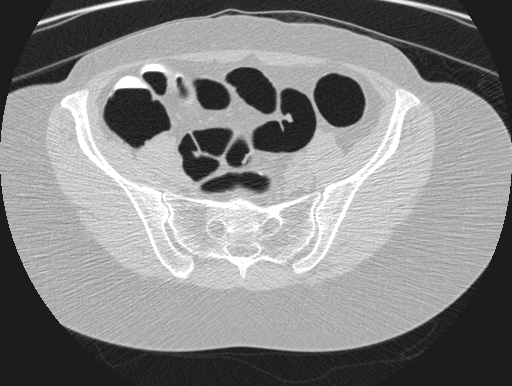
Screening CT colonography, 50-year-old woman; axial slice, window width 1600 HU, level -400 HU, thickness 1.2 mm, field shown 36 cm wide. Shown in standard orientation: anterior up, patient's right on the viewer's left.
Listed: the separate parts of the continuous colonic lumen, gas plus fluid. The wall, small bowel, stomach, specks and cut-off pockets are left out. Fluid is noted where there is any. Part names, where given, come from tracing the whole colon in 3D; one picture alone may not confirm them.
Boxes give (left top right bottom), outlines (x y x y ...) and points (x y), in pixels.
Position: prone (face down), as the fluid layers on the anterior side.
Level: about 6 cm below the iliac crests. 3 separate pieces of colon lumen.
1. Cecum, on the patient's right: outline (128 76 138 79 145 86 150 100 158 101 169 123 168 129 146 138 138 146 131 145 112 129 104 116 108 100 114 96 115 86); 3.3 cm wide; 10% of it is fluid, tagged (860 HU), up to 11 mm deep, fluid at (115 76 145 91).
2. Sigmoid colon, near the midline: outline (244 173 251 173 265 178 267 180 264 182 267 184 264 185 264 188 262 189 255 189 245 186 241 182 232 184 229 186 230 187 227 188 225 187 212 191 204 189 202 187 205 183 216 178 223 177 227 174 240 176); 1.0 cm wide.
3. Sigmoid-descending junction, on the patient's left: (314 74 364 126); 3.2 cm wide.